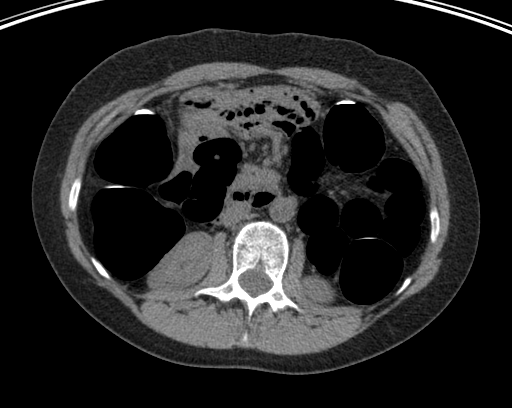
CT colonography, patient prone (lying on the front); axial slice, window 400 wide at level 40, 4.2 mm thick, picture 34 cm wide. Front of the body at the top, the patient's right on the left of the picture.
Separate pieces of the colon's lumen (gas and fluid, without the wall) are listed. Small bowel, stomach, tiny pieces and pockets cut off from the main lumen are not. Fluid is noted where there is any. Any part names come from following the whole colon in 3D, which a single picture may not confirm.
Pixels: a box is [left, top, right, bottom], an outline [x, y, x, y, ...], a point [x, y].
Height: about 8 cm above the iliac crests. The open lumen of the colon shows in 4 places.
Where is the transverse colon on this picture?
On the patient's right, [97, 116, 170, 183], 3.6 cm wide, gas, with bright residue at its wall; on the patient's left, [325, 106, 382, 170], 3.6 cm wide.
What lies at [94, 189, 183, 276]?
Ascending colon, 4.8 cm wide.
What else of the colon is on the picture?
Descending colon, on the patient's left, [341, 241, 400, 302], 3.5 cm wide.
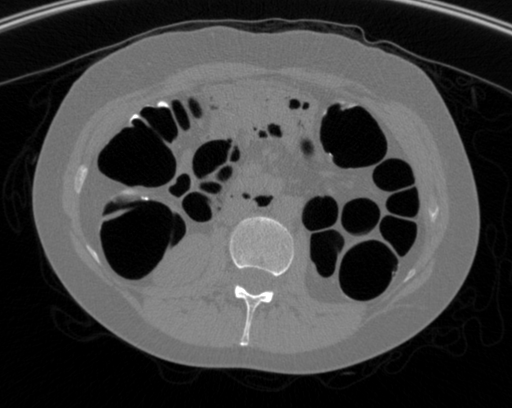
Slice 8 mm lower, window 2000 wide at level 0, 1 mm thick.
The open lumen of the colon shows in 5 places.
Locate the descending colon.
On the patient's left, [340, 241, 396, 299], 3.3 cm wide.
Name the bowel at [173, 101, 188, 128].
Transverse colon, 0.6 cm wide.
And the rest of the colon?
Transverse colon, on the patient's right, [98, 108, 176, 186], 3.8 cm wide, gas-filled; some tagged residue lies along the wall.
Ascending colon, on the patient's right, [101, 201, 184, 278], 4.0 cm wide.
Transverse colon, on the patient's left, [321, 105, 386, 167], 3.5 cm wide.
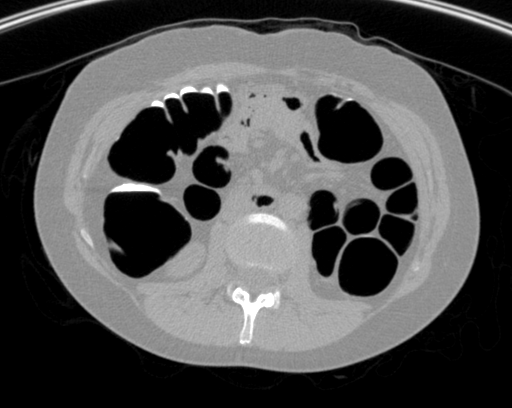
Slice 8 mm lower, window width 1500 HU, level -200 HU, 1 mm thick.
5 separate pieces of colon lumen.
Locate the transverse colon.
On the patient's right, outline [188, 86, 214, 91, 213, 104, 221, 118, 218, 127, 197, 137, 191, 153, 180, 147, 176, 152, 171, 148, 165, 152, 174, 166, 165, 181, 137, 180, 114, 170, 108, 157, 124, 130, 149, 108, 160, 108, 172, 124, 164, 97], 3.4 cm wide, fluid fills about 5%, tagged (810 HU), fluid at [164, 86, 214, 101]; near the midline, [217, 85, 230, 114], 0.8 cm wide, 30% of it is fluid, contrast-tagged, about 800 HU, up to 7 mm deep, fluid at [217, 85, 228, 94]; on the patient's left, [316, 96, 381, 162], 3.5 cm wide.
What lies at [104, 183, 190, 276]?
Ascending colon, 4.2 cm wide, 5% of it is fluid, contrast-tagged, about 1240 HU, up to 7 mm deep, fluid at [112, 183, 156, 193].
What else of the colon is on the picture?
Descending colon, on the patient's left, [339, 238, 396, 295], 3.5 cm wide.